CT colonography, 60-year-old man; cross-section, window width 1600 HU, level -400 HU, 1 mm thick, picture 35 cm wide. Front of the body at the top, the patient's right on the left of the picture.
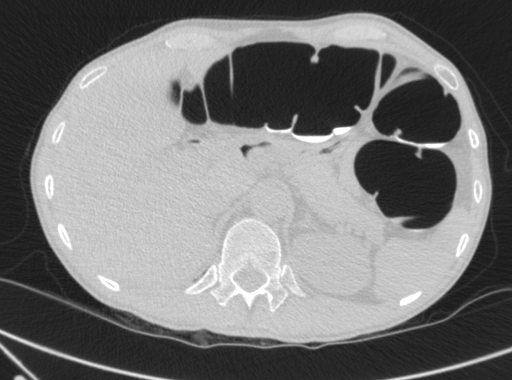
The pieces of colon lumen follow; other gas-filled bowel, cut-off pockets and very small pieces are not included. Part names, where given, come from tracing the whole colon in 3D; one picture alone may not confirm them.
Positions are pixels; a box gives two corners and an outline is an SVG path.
Position: supine (lying on the back), as the fluid layers on the back side.
Level: about 15 cm above the top of the iliac crests. 5 separate pieces of colon lumen.
1. Transverse colon, on the patient's right: x1=183 y1=87 x2=205 y2=122; 1.4 cm wide; gas only.
2. Transverse colon, on the patient's left: x1=205 y1=42 x2=378 y2=141; 5.3 cm wide; 5% of it is fluid, tagged bright, near 720 HU, fluid at x1=293 y1=125 x2=351 y2=141 and x1=271 y1=127 x2=290 y2=132.
3. Descending colon near the left colic (splenic) flexure, on the patient's left: x1=355 y1=140 x2=455 y2=227; 4.0 cm wide; gas-filled; some tagged residue lies along the wall.
4. Transverse colon near the left colic (splenic) flexure, on the patient's left: x1=373 y1=77 x2=459 y2=141; 3.8 cm wide; gas-filled; some tagged residue lies along the wall.
5. Transverse colon, on the patient's left: x1=381 y1=55 x2=394 y2=85; 0.8 cm wide; gas only.